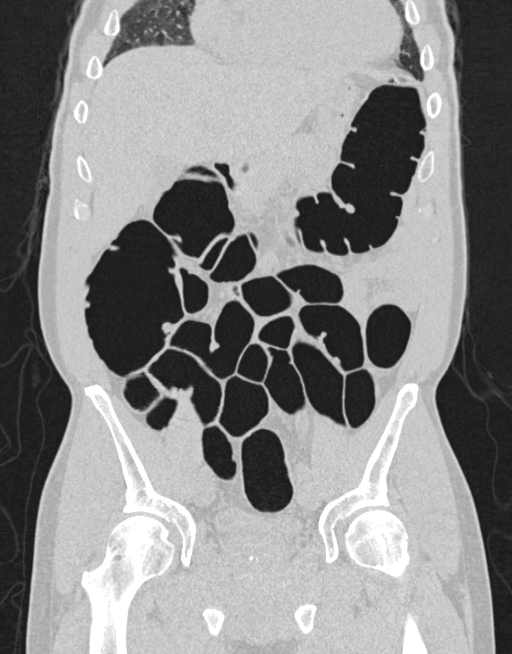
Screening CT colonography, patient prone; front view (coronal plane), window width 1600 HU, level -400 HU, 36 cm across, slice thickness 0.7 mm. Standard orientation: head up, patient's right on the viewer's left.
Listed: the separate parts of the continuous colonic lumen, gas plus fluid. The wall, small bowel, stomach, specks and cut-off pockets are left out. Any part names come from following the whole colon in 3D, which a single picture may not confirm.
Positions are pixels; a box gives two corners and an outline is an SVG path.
Colon lumen: 9 pieces.
Colon, on the patient's right, at x1=85 y1=221 x2=182 y2=375: 5.9 cm wide, filled with gas. Colon, on the patient's right, at x1=154 y1=180 x2=233 y2=256: 4.2 cm wide, gas-filled, no fluid. Colon, on the patient's right, at x1=190 y1=167 x2=214 y2=174: 0.4 cm wide, gas only. Colon, on the patient's right, at x1=201 y1=239 x2=226 y2=269: 0.7 cm wide, gas-filled, no fluid. Colon, near the midline, at outline M242 235H245L254 254L255 261L252 269L238 280L217 281L212 279L211 274L216 269L230 243Z: 2.2 cm wide, gas only. Colon, near the midline, at x1=220 y1=376 x2=267 y2=436: 2.9 cm wide, gas only. Colon, near the midline, at x1=242 y1=430 x2=292 y2=511: 3.1 cm wide, no fluid. Colon, on the patient's left, at outline M382 85L415 89L424 119L418 131L423 147L418 157H409L416 164L408 187L389 192L401 200L395 228L383 244H369L363 252H353L346 237L345 254L329 252L322 238V250L310 249L296 225L297 202L312 197L318 204V194L329 193L339 208L355 212L333 189L332 175L339 164L355 167L341 158L343 144L357 131L352 123L359 110Z: 4.4 cm wide, no fluid. Colon, on the patient's left, at x1=366 y1=305 x2=410 y2=366: 3.0 cm wide, no fluid.